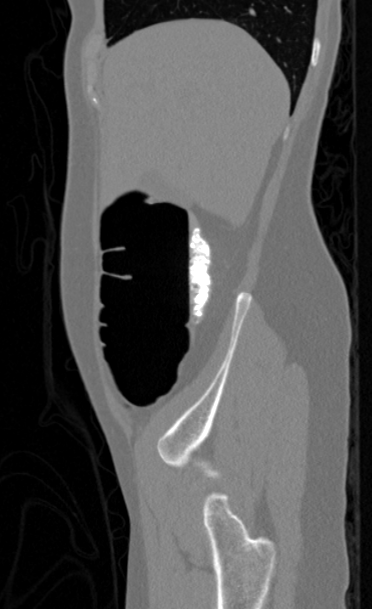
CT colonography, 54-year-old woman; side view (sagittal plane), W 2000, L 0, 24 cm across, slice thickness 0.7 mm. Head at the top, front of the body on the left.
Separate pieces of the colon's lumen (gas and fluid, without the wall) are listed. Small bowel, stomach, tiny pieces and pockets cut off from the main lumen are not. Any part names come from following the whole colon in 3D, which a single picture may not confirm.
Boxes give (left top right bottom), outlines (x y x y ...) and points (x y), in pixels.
The fluid lies against the posterior wall of the bowel, so the patient is supine (face up).
The plane lies 9 cm right of the midline. One piece of colon lumen.
1. Stretch from the hepatic flexure to the upper cecum or lowest ascending colon: (100 192 211 405); 5.3 cm wide; about 10% fluid, contrast-tagged, about 1090 HU, up to 16 mm deep, fluid at (187 212 211 322).